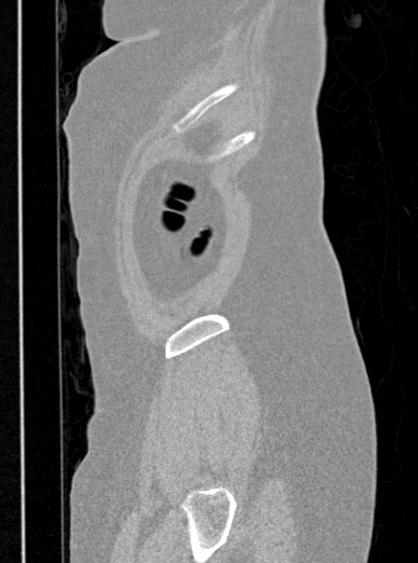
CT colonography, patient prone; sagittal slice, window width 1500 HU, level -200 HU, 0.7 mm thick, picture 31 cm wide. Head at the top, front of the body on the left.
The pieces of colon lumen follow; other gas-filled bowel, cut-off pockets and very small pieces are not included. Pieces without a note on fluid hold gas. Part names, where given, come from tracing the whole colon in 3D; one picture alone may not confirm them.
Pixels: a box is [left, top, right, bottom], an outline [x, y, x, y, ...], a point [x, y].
The plane lies 14 cm left of the midline. Colon lumen: 3 pieces.
1. Transverse colon: [163, 211, 183, 230]; 1.2 cm wide.
2. Transverse colon: outline [176, 184, 181, 184, 182, 186, 185, 186, 193, 190, 193, 194, 189, 200, 184, 200, 176, 196, 173, 197, 174, 200, 182, 203, 185, 206, 183, 209, 175, 209, 169, 207, 166, 203, 169, 199, 169, 196, 171, 196, 170, 193, 173, 190, 173, 187]; 1.0 cm wide.
3. Descending colon: [191, 230, 209, 254]; 0.9 cm wide.